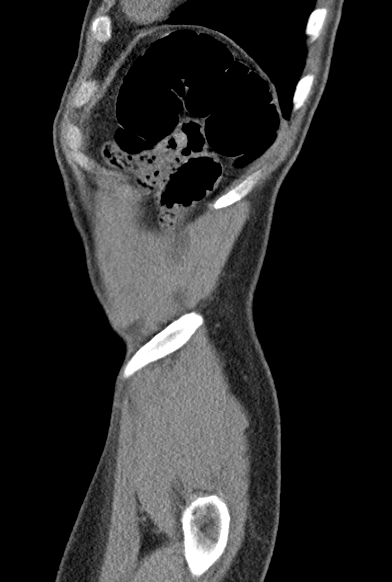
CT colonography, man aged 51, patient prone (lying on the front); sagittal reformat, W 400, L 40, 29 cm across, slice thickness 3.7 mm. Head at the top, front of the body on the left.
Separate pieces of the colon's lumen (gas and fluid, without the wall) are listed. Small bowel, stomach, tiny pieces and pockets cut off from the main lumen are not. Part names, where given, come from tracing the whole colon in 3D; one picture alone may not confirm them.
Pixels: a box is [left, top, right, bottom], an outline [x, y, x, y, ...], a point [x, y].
The plane lies 14 cm left of the midline. The open lumen of the colon shows in 2 places.
Stretch from the descending colon to the transverse colon at outline [184, 32, 194, 33, 197, 38, 208, 36, 214, 41, 213, 48, 220, 44, 226, 49, 231, 59, 222, 70, 224, 75, 239, 64, 246, 69, 246, 77, 252, 72, 266, 85, 265, 92, 270, 98, 266, 105, 273, 107, 276, 124, 272, 139, 257, 155, 243, 159, 249, 152, 245, 148, 229, 155, 210, 143, 206, 128, 213, 113, 201, 115, 188, 108, 186, 100, 192, 88, 185, 76, 178, 78, 182, 93, 168, 87, 180, 108, 175, 123, 164, 135, 151, 140, 120, 122, 118, 101, 131, 70, 155, 44]: 4.3 cm wide, filled with gas. Transverse colon near the splenic flexure at outline [121, 133, 135, 137, 143, 141, 147, 146, 145, 147, 140, 145, 135, 149, 125, 148, 120, 143, 119, 136]: 1.0 cm wide, gas-filled, no fluid.